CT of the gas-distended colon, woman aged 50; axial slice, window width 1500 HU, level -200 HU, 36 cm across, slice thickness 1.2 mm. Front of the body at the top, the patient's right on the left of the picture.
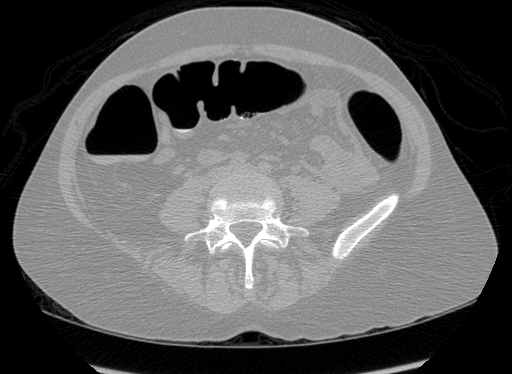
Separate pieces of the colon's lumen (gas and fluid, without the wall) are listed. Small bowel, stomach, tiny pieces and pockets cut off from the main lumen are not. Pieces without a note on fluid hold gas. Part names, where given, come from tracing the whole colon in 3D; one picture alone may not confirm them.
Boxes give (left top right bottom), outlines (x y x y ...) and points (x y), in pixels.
The fluid lies against the posterior wall of the bowel, so the patient is supine (face up).
Level: about 1 cm below the top of the iliac crests. 3 separate pieces of colon lumen.
1. Cecum, on the patient's right: (86 86 156 163); 4.2 cm wide; about 10% fluid, untagged (50 HU), up to 8 mm deep, fluid at (88 153 149 163).
2. Transverse colon, across the midline: (153 61 302 127); 3.4 cm wide.
3. Descending colon near the sigmoid colon, on the patient's left: outline (363 91 382 98 398 120 400 141 393 159 387 158 370 145 350 113 351 98 357 92); 2.7 cm wide.